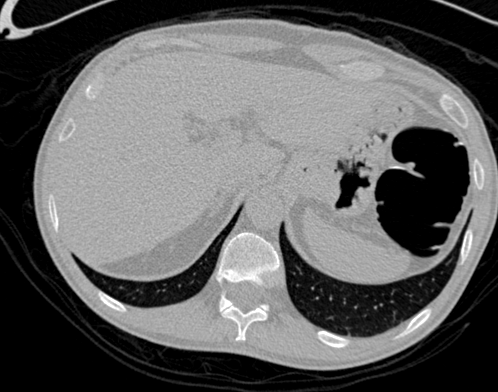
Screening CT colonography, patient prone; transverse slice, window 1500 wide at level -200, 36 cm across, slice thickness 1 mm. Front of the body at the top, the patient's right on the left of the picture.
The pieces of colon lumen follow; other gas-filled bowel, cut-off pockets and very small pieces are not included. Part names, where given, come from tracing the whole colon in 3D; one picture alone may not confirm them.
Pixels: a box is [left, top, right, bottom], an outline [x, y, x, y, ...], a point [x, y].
Level: about 15 cm above the top of the iliac crests. Colon lumen: one piece.
1. Descending colon running into the splenic flexure, on the patient's left: [375, 128, 468, 256]; 4.1 cm wide; gas only.